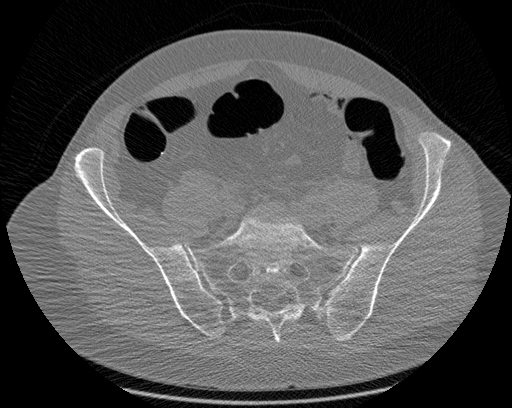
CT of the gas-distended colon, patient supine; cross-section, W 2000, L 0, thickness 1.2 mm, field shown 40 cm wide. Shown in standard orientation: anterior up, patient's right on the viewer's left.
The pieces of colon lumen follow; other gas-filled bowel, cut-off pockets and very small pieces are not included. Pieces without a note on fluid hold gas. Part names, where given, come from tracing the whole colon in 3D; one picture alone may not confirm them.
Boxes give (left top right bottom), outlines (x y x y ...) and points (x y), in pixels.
Height: about 8 cm below the iliac crests. Colon lumen: 4 pieces.
Colonic loop, on the patient's right, at (124 113 165 161): 2.8 cm wide. Colonic loop, on the patient's right, at outline (171 97 185 98 188 100 193 107 193 116 191 116 188 121 187 120 181 125 173 128 171 131 168 131 156 116 157 115 151 111 147 105 149 104 148 102): 2.4 cm wide. Colonic loop, near the midline, at (208 80 283 137): 3.2 cm wide. Colonic loop, on the patient's left, at outline (356 98 379 102 387 109 399 149 398 155 403 160 394 177 380 178 372 170 363 141 375 133 374 129 352 130 347 125 346 107): 2.5 cm wide.